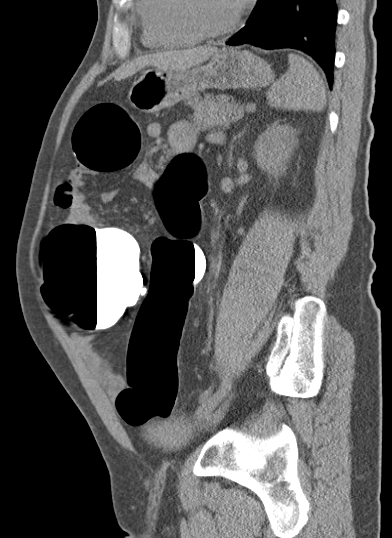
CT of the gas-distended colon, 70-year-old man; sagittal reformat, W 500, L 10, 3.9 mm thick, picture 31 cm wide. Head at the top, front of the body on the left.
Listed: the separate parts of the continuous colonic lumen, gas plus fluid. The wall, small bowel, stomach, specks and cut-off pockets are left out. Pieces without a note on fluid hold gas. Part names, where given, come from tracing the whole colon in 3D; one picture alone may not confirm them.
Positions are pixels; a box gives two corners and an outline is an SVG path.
The fluid lies against the posterior wall of the bowel, so the patient is supine (face up).
The plane lies 5 cm left of the midline. 4 separate pieces of colon lumen.
1. Colon: x1=41 y1=225 x2=145 y2=328; 6.7 cm wide; about 45% fluid, tagged bright, near 1420 HU, up to 43 mm deep, fluid at x1=91 y1=226 x2=145 y2=328.
2. Colon: x1=73 y1=105 x2=139 y2=170; 4.7 cm wide.
3. Colon: outline M161 238L196 245L204 256L205 267L198 281H186L192 291L186 299L176 348L177 384L172 406L165 415L154 414L140 423H131L118 410L117 399L124 390L139 388L128 379L129 345L137 317L150 293L152 246Z; 3.7 cm wide; fluid fills about 5%, tagged bright, near 1110 HU, up to 10 mm deep, fluid at x1=193 y1=245 x2=205 y2=282.
4. Colon: x1=156 y1=155 x2=205 y2=236; 3.4 cm wide.